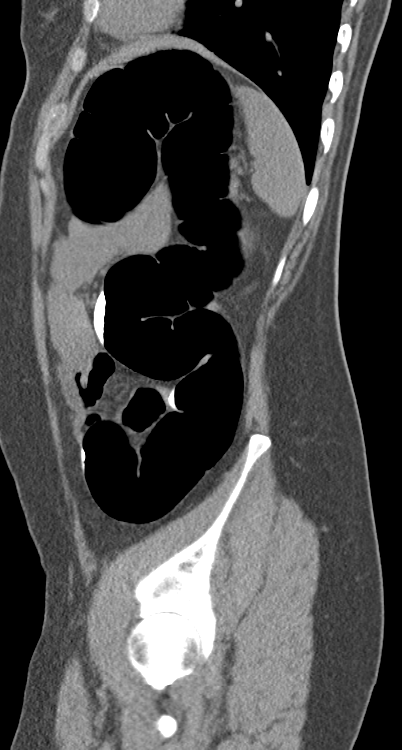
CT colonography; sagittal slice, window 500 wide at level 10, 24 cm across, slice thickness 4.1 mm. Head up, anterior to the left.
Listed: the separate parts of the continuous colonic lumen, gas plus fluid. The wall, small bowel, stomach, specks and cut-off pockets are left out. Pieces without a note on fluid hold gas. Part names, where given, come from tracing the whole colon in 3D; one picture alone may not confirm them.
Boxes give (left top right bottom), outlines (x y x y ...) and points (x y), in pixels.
Position: prone (face down), as the fluid layers on the anterior side.
The plane lies 7 cm left of the midline. Colon lumen: one piece.
Stretch from the junction of the sigmoid and descending colon to the transverse colon at outline (173 51 206 61 226 89 229 140 217 153 225 157 225 179 216 200 234 213 230 249 236 264 223 285 209 288 202 304 185 297 186 308 178 312 138 320 170 321 174 332 175 321 193 311 220 317 233 340 241 394 222 453 201 467 169 509 147 521 131 521 108 513 95 498 82 463 87 434 100 423 116 426 134 455 134 479 140 482 143 449 154 430 169 414 186 413 176 402 178 385 218 351 206 351 178 376 147 375 100 341 95 307 110 270 120 262 148 257 160 266 162 251 184 246 209 252 209 244 182 230 189 219 176 205 164 163 166 139 195 111 172 121 165 110 161 136 144 127 153 143 153 177 114 219 71 203 65 167 70 143 82 138 75 133 81 113 94 114 85 102 98 79 116 70 128 78 127 67): 4.8 cm wide, under 5% fluid, contrast-tagged, about 1820 HU, up to 7 mm deep, fluid at (95 291 106 342).